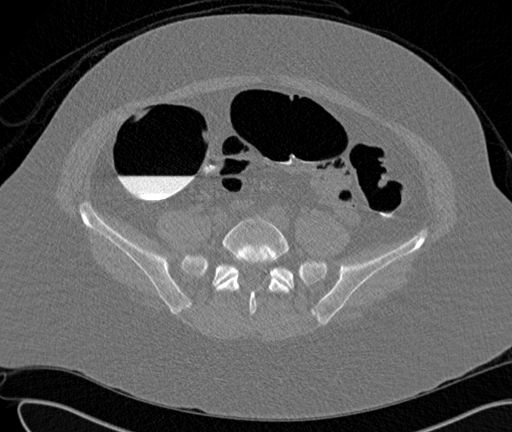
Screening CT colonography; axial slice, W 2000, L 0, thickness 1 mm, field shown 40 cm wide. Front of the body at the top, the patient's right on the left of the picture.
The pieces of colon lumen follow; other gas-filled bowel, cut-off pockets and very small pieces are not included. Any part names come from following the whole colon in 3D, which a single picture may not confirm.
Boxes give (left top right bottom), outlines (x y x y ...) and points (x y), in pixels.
Patient supine: fluid settles along the back wall.
Level: about 2 cm below the top of the iliac crests. The open lumen of the colon shows in 3 places.
Ascending colon, on the patient's right, at (114 104 206 200): 6.3 cm wide, 20% of it is fluid, contrast-tagged, about 840 HU, up to 21 mm deep, fluid at (119 174 193 200). Transverse colon, near the midline, at (231 90 347 164): 4.8 cm wide, under 5% fluid, tagged bright, near 440 HU, fluid at (280 153 296 164). Junction of the sigmoid and descending colon, on the patient's left, at outline (359 144 382 151 382 156 376 158 380 162 379 165 385 169 376 183 378 188 382 189 390 181 400 184 400 200 392 209 389 217 381 215 377 209 370 206 359 183 357 169 350 160 352 149): 1.9 cm wide, fluid fills about 5%, tagged (450 HU), up to 6 mm deep, fluid at (378 210 392 217).